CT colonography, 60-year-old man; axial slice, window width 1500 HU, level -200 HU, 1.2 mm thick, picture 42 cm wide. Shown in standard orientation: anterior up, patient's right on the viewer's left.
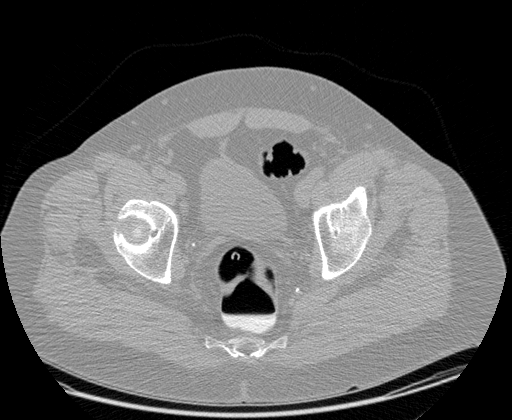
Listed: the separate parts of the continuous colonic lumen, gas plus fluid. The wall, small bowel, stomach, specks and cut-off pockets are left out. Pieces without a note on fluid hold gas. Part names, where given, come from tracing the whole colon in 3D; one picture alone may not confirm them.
In pixels: boxes by their left, top, right and bottom edges, outlines as x,y pairs in turn, points as (x, y).
Patient supine (lying on the back): fluid settles along the posterior wall.
Height: about 13 cm below the top of the iliac crests. 3 separate pieces of colon lumen.
Rectum, near the midline, at outline (234,248,244,249,251,254,250,255,252,257,252,260,244,273,237,272,233,277,225,280,221,276,220,265,227,252): 1.9 cm wide. Rectum, near the midline, at (l=222, t=279, r=275, b=333): 3.6 cm wide, 45% of it is fluid, tagged bright, near 400 HU, up to 19 mm deep, fluid at (l=222, t=311, r=275, b=333). Sigmoid colon, near the midline, at outline (282,142,285,142,291,146,291,152,295,155,298,154,302,158,304,163,303,167,300,168,298,172,293,174,291,169,288,168,287,174,284,176,281,174,276,176,271,171,267,175,264,172,265,162,268,161,270,163,273,160,273,147): 1.7 cm wide.